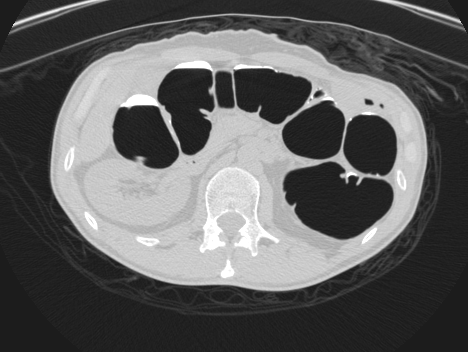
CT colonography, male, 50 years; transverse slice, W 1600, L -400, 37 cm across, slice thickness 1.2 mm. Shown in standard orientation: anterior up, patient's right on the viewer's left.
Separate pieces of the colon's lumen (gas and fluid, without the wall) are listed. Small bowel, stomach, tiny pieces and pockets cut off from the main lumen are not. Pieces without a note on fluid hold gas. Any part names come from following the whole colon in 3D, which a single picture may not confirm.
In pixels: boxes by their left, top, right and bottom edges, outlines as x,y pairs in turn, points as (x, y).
Position: prone (face down), as the fluid layers on the anterior side.
The slice lies about 11 cm above the iliac crests. Colon lumen: 7 pieces.
| Part | Side | Place | Width | Content |
| --- | --- | --- | --- | --- |
| ascending colon near the right colic (hepatic) flexure | on the patient's right | (l=113, t=94, r=177, b=167) | 4.0 cm | fluid fills about 10%, contrast-tagged, about 1380 HU, up to 13 mm deep, fluid at (l=120, t=94, r=156, b=109) |
| transverse colon running into the right colic (hepatic) flexure | on the patient's right | (l=158, t=61, r=213, b=154) | 3.6 cm | 5% of it is fluid, tagged (1300 HU), up to 8 mm deep, fluid at (l=174, t=61, r=211, b=70) |
| transverse colon near the right colic (hepatic) flexure | near the midline | (l=216, t=72, r=233, b=107) | 1.2 cm | gas |
| transverse colon | on the patient's left | (l=234, t=64, r=310, b=123) | 3.3 cm | under 5% fluid, tagged (920 HU), up to 5 mm deep, fluid at (l=234, t=64, r=249, b=70) |
| transverse colon | on the patient's left | (l=283, t=97, r=344, b=158) | 3.9 cm | gas |
| transverse colon | on the patient's left | (l=284, t=162, r=392, b=238) | 4.4 cm | gas-filled; some tagged residue lies along the wall |
| descending colon | on the patient's left | (l=344, t=111, r=395, b=174) | 4.0 cm | under 5% fluid, contrast-tagged, about 360 HU, up to 4 mm deep, fluid at (l=362, t=111, r=376, b=115) |